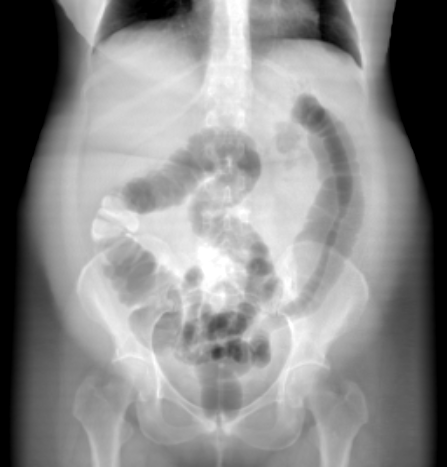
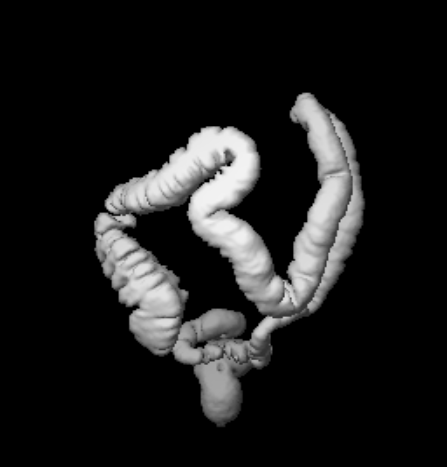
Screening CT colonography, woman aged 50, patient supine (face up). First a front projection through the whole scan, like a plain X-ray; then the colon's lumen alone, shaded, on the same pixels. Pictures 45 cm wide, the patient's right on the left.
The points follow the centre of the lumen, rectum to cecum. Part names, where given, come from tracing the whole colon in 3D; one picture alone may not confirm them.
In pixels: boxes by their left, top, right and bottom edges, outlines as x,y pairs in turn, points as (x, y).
Rectum: (220, 420), (210, 382), (233, 362), (236, 351).
Upper rectum or lowest sigmoid colon: (236, 351), (225, 330), (230, 327).
Sigmoid colon: (230, 327), (196, 328), (182, 350), (209, 354), (245, 350), (262, 358), (259, 345), (273, 322), (300, 311).
Junction of the sigmoid and descending colon: (300, 311), (322, 288), (332, 252), (338, 235).
Descending colon: (338, 235), (349, 202), (343, 164), (329, 127), (316, 119).
Left colic (splenic) flexure: (316, 119), (308, 109), (323, 138).
Transverse colon: (323, 138), (339, 175), (332, 207), (315, 241), (301, 278), (280, 305), (258, 281), (245, 249), (211, 228), (212, 198), (244, 174), (231, 145), (198, 162), (168, 187), (153, 193).
Right colic (hepatic) flexure: (153, 193), (135, 196), (124, 217).
Ascending colon: (124, 217), (124, 248), (128, 254).
Upper cecum or lowest ascending colon: (128, 254), (147, 284).
Cecum: (147, 284), (161, 316).
Length along the centre, lowest rectum to cecum: 160 cm. It holds 1,160 mL of gas and 80 mL of fluid. The largest share of the fluid, 30 mL, is in the ascending colon. Widest in the cecum, 4.2 cm. The splenic flexure is 13 cm and the hepatic flexure 4 cm above the iliac crests. The transverse colon dips 7 cm below the iliac crests.